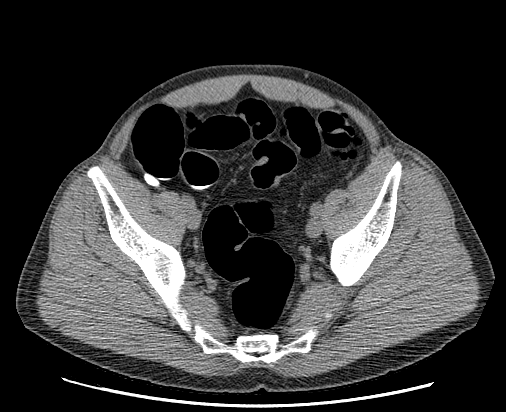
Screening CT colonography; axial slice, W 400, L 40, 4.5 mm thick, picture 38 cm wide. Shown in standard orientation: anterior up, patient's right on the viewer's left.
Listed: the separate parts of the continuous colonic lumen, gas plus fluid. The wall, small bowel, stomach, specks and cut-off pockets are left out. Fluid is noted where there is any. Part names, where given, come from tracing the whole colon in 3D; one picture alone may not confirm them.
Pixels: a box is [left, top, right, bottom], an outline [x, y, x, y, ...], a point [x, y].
The fluid lies against the back wall of the bowel, so the patient is supine (lying on the back).
Height: about 10 cm below the iliac crests. Colon lumen: 6 pieces.
| Part | Side | Place | Width | Content |
| --- | --- | --- | --- | --- |
| cecum | on the patient's right | [133, 105, 183, 184] | 3.7 cm | fluid fills about 5%, tagged bright, near 810 HU, up to 11 mm deep, fluid at [145, 170, 165, 184] |
| rectum near the sigmoid colon | across the midline | outline [224, 207, 231, 210, 246, 233, 232, 246, 234, 253, 249, 240, 260, 238, 274, 242, 291, 259, 291, 283, 270, 324, 247, 323, 235, 312, 234, 292, 247, 284, 252, 275, 229, 279, 209, 262, 203, 231, 213, 211] | 3.2 cm | gas |
| sigmoid colon | near the midline | [238, 205, 270, 230] | 1.6 cm | gas |
| sigmoid colon | near the midline | outline [262, 142, 271, 146, 280, 145, 289, 149, 295, 159, 291, 168, 280, 173, 275, 172, 272, 175, 272, 179, 264, 187, 261, 186, 252, 174, 254, 168, 263, 168, 270, 163, 270, 157, 267, 154, 254, 154, 254, 149] | 1.8 cm | gas |
| sigmoid colon | on the patient's left | [320, 113, 340, 129] | 1.2 cm | gas |
| sigmoid colon | on the patient's left | [328, 134, 346, 146] | 0.8 cm | gas |